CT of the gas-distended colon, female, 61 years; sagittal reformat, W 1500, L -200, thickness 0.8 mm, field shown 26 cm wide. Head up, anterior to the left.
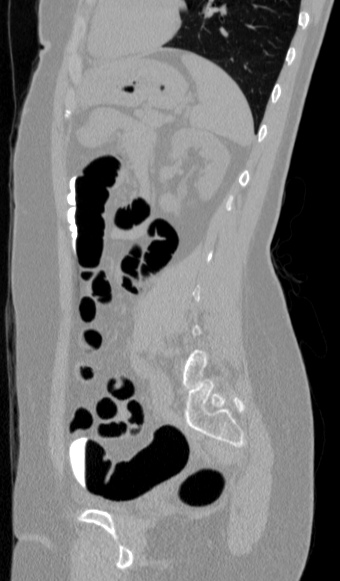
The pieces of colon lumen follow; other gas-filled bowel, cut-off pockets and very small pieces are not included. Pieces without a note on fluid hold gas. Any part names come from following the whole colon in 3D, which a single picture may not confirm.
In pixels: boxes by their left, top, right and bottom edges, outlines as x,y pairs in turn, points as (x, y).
The fluid lies against the anterior wall of the bowel, so the patient is prone (lying on the front).
The plane lies 4 cm left of the midline. Colon lumen: 3 pieces.
1. Transverse colon: outline (103,157,114,158,118,167,113,183,105,187,108,194,100,213,103,229,98,263,83,266,73,249,73,231,68,219,70,181,74,177,83,177,84,169); 2.8 cm wide; fluid fills about 15%, tagged bright, near 1480 HU, up to 8 mm deep, fluid at (l=68, t=177, r=78, b=251).
2. Sigmoid colon: outline (163,426,179,431,188,447,186,462,178,472,130,499,110,499,81,485,70,459,70,447,76,441,85,439,102,448,101,459,109,460,103,478,106,484,116,465,128,463,148,447,155,432); 3.0 cm wide; 15% of it is fluid, contrast-tagged, about 1150 HU, up to 15 mm deep, fluid at (l=70, t=439, r=88, b=485).
3. Rectum: (l=180, t=470, r=223, b=505); 2.5 cm wide.